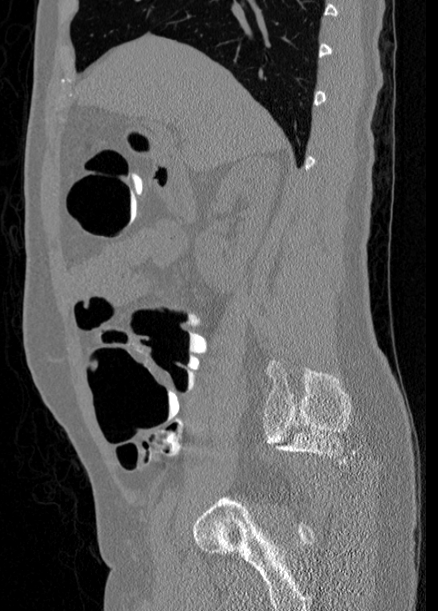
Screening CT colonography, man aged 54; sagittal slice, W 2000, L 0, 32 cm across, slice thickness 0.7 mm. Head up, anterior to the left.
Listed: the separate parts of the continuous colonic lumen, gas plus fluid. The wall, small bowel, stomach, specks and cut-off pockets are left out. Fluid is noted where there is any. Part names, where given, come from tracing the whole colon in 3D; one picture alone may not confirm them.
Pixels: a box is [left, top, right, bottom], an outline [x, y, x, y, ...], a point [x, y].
The fluid lies against the posterior wall of the bowel, so the patient is supine (lying on the back).
The plane lies 6 cm right of the midline. 3 separate pieces of colon lumen.
Hepatic flexure at [67, 150, 141, 236]: 4.2 cm wide, 10% of it is fluid, tagged bright, near 940 HU, up to 12 mm deep, fluid at [126, 171, 141, 226]. Cecum at outline [101, 348, 123, 349, 159, 385, 171, 391, 178, 404, 173, 416, 179, 420, 137, 426, 128, 439, 107, 440, 97, 419, 87, 372, 98, 367, 93, 354]: 4.7 cm wide, 5% of it is fluid, contrast-tagged, about 1310 HU, up to 11 mm deep, fluid at [165, 390, 179, 422]. Cecum near the ascending colon at outline [164, 309, 186, 315, 185, 321, 178, 323, 179, 327, 184, 332, 201, 336, 206, 345, 204, 351, 191, 353, 197, 358, 198, 364, 180, 361, 173, 363, 184, 371, 194, 371, 194, 384, 189, 390, 177, 389, 171, 374, 154, 360, 152, 347, 141, 341, 147, 342, 151, 338, 134, 332, 131, 325, 133, 315, 138, 311, 163, 313]: 2.6 cm wide, 20% of it is fluid, contrast-tagged, about 1080 HU, up to 14 mm deep, fluid at [187, 332, 206, 364] and [186, 369, 194, 390].